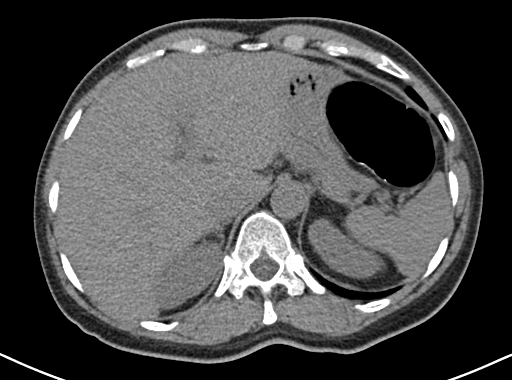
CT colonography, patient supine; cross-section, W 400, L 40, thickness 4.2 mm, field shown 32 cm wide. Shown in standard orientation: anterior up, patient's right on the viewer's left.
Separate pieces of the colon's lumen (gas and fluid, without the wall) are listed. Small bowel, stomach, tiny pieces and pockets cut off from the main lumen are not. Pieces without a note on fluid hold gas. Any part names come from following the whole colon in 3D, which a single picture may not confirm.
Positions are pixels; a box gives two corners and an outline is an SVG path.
Height: about 16 cm above the iliac crests. One piece of colon lumen.
Left colic (splenic) flexure, on the patient's left, at x1=329 y1=84 x2=432 y2=184: 4.2 cm wide.